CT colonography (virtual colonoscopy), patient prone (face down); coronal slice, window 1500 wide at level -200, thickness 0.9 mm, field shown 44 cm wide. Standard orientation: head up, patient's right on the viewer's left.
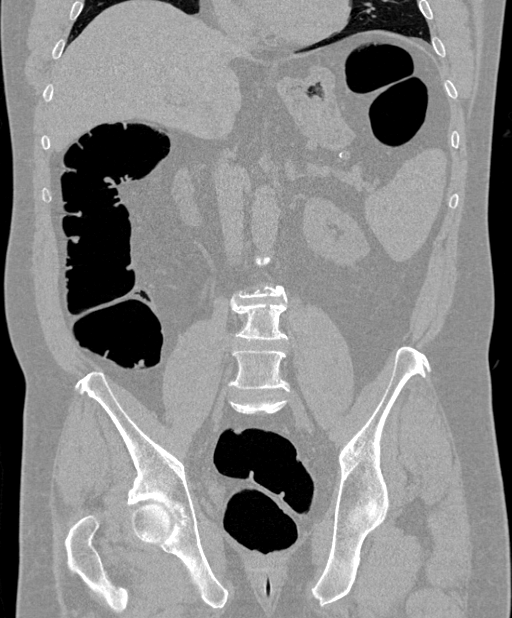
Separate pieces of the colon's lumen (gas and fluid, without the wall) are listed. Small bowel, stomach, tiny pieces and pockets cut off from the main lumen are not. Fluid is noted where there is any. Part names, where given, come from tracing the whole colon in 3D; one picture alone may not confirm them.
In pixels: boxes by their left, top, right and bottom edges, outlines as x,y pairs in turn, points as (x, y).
The open lumen of the colon shows in 6 places.
1. Loop of colon, on the patient's right: outline (117,123,124,130,128,124,144,125,166,136,168,152,138,179,127,173,118,183,103,177,117,192,112,206,122,205,128,214,125,269,133,272,133,285,73,314,68,241,77,244,80,236,68,236,63,219,83,213,64,207,62,176,77,172,64,157,75,143,82,150,79,139,91,137,93,128); 4.7 cm wide.
2. Loop of colon, on the patient's right: (l=74, t=300, r=162, b=367); 4.9 cm wide.
3. Loop of colon, near the midline: outline (230,429,236,435,257,429,288,440,295,450,295,460,312,482,306,510,298,512,285,501,284,490,276,493,257,482,252,469,245,477,227,476,218,470,214,453,219,438); 3.9 cm wide.
4. Rectum, near the midline: (l=224, t=490, r=296, b=553); 4.6 cm wide.
5. Loop of colon, on the patient's left: (l=346, t=45, r=412, b=92); 3.5 cm wide.
6. Loop of colon, on the patient's left: (l=369, t=77, r=427, b=145); 4.4 cm wide.